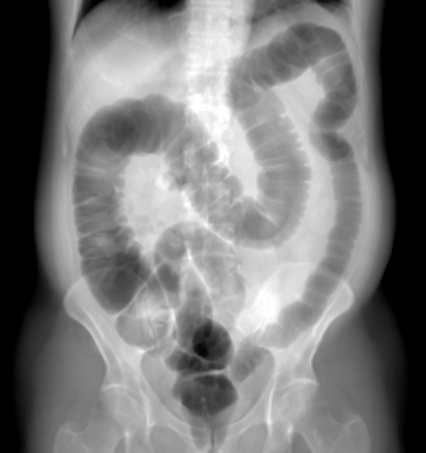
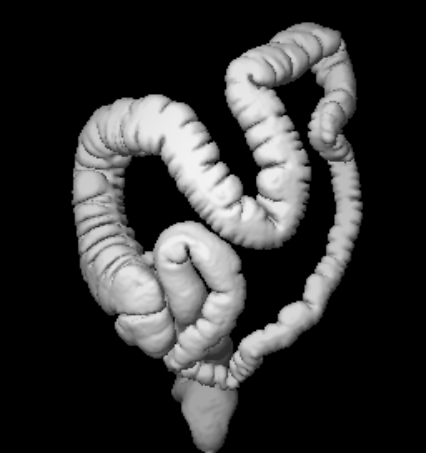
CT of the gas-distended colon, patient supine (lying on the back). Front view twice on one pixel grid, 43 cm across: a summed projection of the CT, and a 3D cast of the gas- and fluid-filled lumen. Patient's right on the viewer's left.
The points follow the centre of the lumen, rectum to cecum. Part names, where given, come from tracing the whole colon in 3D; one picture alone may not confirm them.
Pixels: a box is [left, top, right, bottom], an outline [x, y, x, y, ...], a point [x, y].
Rectum: [215, 444] -> [214, 408] -> [192, 395] -> [186, 378].
Upper rectum or lowest sigmoid colon: [186, 378] -> [205, 358] -> [219, 347].
Sigmoid colon: [219, 347] -> [202, 337] -> [195, 321] -> [190, 298] -> [173, 266] -> [184, 237] -> [215, 258] -> [232, 292] -> [214, 327] -> [189, 351] -> [175, 360] -> [209, 376] -> [242, 371] -> [253, 348] -> [287, 330].
Sigmoid-descending junction: [287, 330] -> [316, 306] -> [329, 274] -> [338, 258].
Descending colon: [338, 258] -> [346, 222] -> [347, 183] -> [340, 151] -> [322, 135] -> [334, 110] -> [339, 82] -> [333, 68].
Splenic flexure: [333, 68] -> [315, 42] -> [290, 57].
Transverse colon: [290, 57] -> [268, 65] -> [241, 84] -> [260, 113] -> [278, 146] -> [287, 183] -> [284, 222] -> [252, 228] -> [219, 210] -> [198, 177] -> [182, 142] -> [151, 125] -> [138, 127].
Right colic (hepatic) flexure: [138, 127] -> [111, 129] -> [102, 148].
Ascending colon: [102, 148] -> [100, 186] -> [102, 225] -> [110, 262].
Upper cecum or lowest ascending colon: [110, 262] -> [129, 282].
Cecum: [129, 282] -> [151, 311] -> [150, 320].
The colon measures 192 cm along its middle. Gas 2,460 mL, fluid 90 mL. The lumen is widest in the ascending colon (4.8 cm). Above the iliac crests, the splenic flexure rises 22 cm and the hepatic flexure 13 cm. A sigmoid loop reaches 2 cm above the iliac crests.